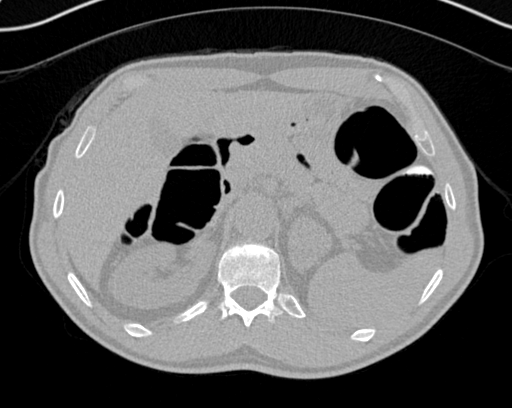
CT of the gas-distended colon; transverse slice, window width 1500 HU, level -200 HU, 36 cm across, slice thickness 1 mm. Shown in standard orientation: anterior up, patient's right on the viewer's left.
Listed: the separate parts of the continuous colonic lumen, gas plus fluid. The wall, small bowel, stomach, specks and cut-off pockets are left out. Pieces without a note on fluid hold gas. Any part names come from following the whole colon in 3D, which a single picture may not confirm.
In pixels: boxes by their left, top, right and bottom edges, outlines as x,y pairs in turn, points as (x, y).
The fluid lies against the anterior wall of the bowel, so the patient is prone (face down).
Height: about 12 cm above the iliac crests. 6 separate pieces of colon lumen.
Loop of colon, on the patient's right, at outline (146,205,150,206,149,214,146,220,146,228,141,234,134,236,127,230,126,224,129,220,132,221,134,219,135,213): 1.2 cm wide. Loop of colon, on the patient's right, at (l=152, t=169, r=220, b=243): 3.6 cm wide. Loop of colon, on the patient's right, at (l=170, t=145, r=215, b=165): 1.4 cm wide. Loop of colon, on the patient's left, at (l=335, t=106, r=416, b=178): 3.7 cm wide. Loop of colon, on the patient's left, at outline (415,167,423,167,431,172,432,187,408,225,396,230,383,226,374,212,378,194,388,183,397,177,404,177,408,169): 3.0 cm wide, 10% of it is fluid, contrast-tagged, about 540 HU, up to 7 mm deep, fluid at (l=406, t=167, r=431, b=176). Loop of colon, on the patient's left, at outline (436,194,439,195,445,212,446,223,442,242,411,252,405,251,398,244,398,239,401,236,411,235,426,213,431,198): 1.9 cm wide.
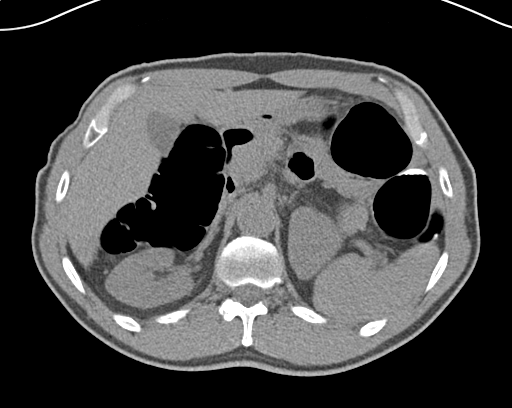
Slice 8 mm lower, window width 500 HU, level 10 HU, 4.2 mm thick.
Colon lumen: 4 pieces.
Loop of colon, on the patient's right, at (l=103, t=221, r=134, b=251): 1.6 cm wide. Loop of colon, on the patient's right, at outline (192,126,211,129,219,138,218,144,202,144,201,149,223,150,221,167,210,171,223,178,215,211,208,223,195,224,203,232,188,248,179,248,173,242,152,244,143,236,137,239,130,224,118,214,129,205,136,211,141,199,149,204,152,213,156,211,158,203,150,190,154,177,162,175,162,165,180,146,177,140): 4.4 cm wide. Loop of colon, on the patient's left, at (l=332, t=104, r=410, b=177): 4.5 cm wide. Loop of colon, on the patient's left, at (l=374, t=170, r=429, b=236): 3.7 cm wide, fluid fills about 5%, tagged (500 HU), up to 6 mm deep, fluid at (l=403, t=170, r=425, b=177).
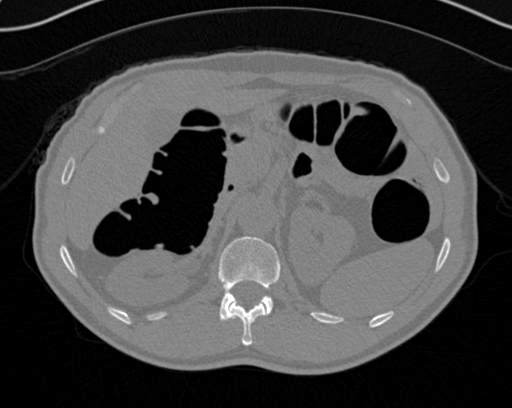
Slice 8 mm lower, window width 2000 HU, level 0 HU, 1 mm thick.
Colon lumen: 6 pieces.
Loop of colon, on the patient's right, at outline (216,129,224,132,221,138,225,148,220,153,225,158,223,180,199,244,190,244,185,253,166,249,163,242,152,248,133,247,119,255,100,251,94,244,94,234,106,216,117,212,130,221,131,214,121,208,124,202,134,199,140,205,142,197,152,205,159,202,154,192,142,191,150,171,163,173,153,167,154,155,158,152,167,157,168,153,161,148,180,130): 4.3 cm wide. Loop of colon, on the patient's right, at (l=181, t=110, r=218, b=125): 1.1 cm wide. Loop of colon, on the patient's left, at (l=289, t=106, r=312, b=141): 1.6 cm wide. Loop of colon, on the patient's left, at (l=316, t=101, r=340, b=144): 1.6 cm wide. Loop of colon, on the patient's left, at outline (362,102,382,108,396,129,382,160,399,143,404,146,405,154,401,163,387,173,354,172,342,163,335,151,349,122,355,116,369,113,367,108,359,104): 3.3 cm wide. Loop of colon, on the patient's left, at (l=372, t=179, r=428, b=241): 3.9 cm wide.